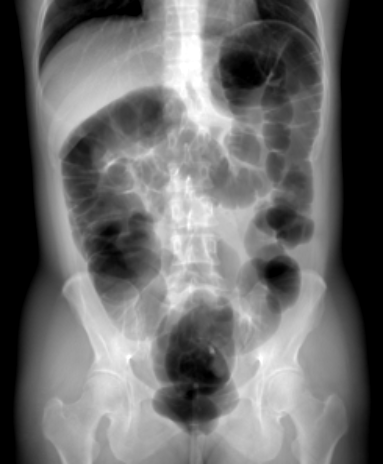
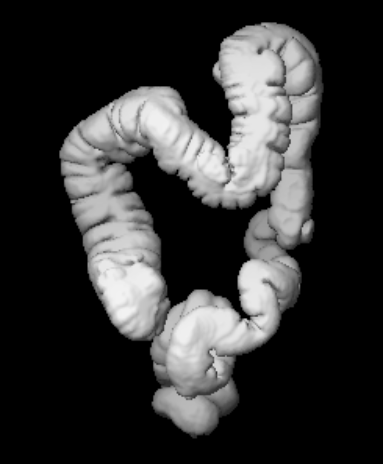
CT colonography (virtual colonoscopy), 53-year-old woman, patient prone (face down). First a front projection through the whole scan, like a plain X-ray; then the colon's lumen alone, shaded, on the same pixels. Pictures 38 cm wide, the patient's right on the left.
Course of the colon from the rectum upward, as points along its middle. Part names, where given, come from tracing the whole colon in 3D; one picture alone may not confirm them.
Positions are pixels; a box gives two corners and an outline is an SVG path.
Rectum: (x=197, y=428) to (x=178, y=403) to (x=206, y=400) to (x=208, y=383).
Upper rectum or lowest sigmoid colon: (x=208, y=383) to (x=182, y=361) to (x=187, y=334).
Sigmoid colon: (x=187, y=334) to (x=218, y=314) to (x=216, y=334) to (x=209, y=370) to (x=196, y=375) to (x=192, y=342) to (x=229, y=332) to (x=263, y=325) to (x=255, y=294) to (x=276, y=277).
Junction of the sigmoid and descending colon: (x=276, y=277) to (x=284, y=295) to (x=280, y=275) to (x=271, y=263).
Descending colon: (x=271, y=263) to (x=260, y=233) to (x=290, y=228) to (x=291, y=234) to (x=293, y=198) to (x=291, y=159) to (x=292, y=121) to (x=301, y=82) to (x=295, y=65).
Splenic flexure: (x=295, y=65) to (x=260, y=54) to (x=240, y=57).
Transverse colon: (x=240, y=57) to (x=248, y=79) to (x=263, y=116) to (x=256, y=154) to (x=243, y=186) to (x=209, y=177) to (x=182, y=148) to (x=162, y=119) to (x=135, y=117) to (x=127, y=123).
Hepatic flexure: (x=127, y=123) to (x=96, y=138) to (x=84, y=153).
Ascending colon: (x=84, y=153) to (x=96, y=188) to (x=120, y=222) to (x=128, y=252).
Cecum-ascending junction: (x=128, y=252) to (x=119, y=275).
Cecum: (x=119, y=275) to (x=140, y=300).
Centerline length 161 cm. It holds 2,770 mL of gas and 60 mL of fluid. Most fluid lies in the cecum (40 mL). Widest in the cecum-ascending junction, 5.2 cm. The splenic flexure is 22 cm and the hepatic flexure 13 cm above the top of the iliac crests.